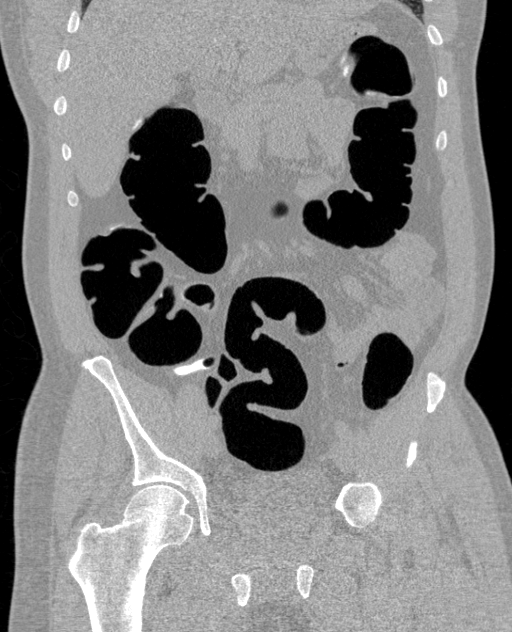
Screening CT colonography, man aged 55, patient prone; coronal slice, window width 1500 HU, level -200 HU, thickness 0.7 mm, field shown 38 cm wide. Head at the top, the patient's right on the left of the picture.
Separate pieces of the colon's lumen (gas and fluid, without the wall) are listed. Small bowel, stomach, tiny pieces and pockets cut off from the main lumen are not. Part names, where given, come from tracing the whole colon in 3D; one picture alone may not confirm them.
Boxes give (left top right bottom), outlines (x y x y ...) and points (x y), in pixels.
Colon lumen: 7 pieces.
1. Ascending colon, on the patient's right: outline (118 229 142 231 154 244 151 249 139 248 143 256 129 262 133 277 140 277 140 268 152 262 162 271 154 291 124 333 111 338 95 323 92 305 97 297 87 298 81 281 83 272 99 272 105 265 85 265 82 257 92 239 107 237); 3.4 cm wide; no fluid.
2. Transverse colon running into the right colic (hepatic) flexure, on the patient's right: outline (164 108 190 111 201 126 202 138 190 145 202 146 207 151 210 170 205 182 193 183 196 188 204 188 196 200 200 203 207 195 217 200 223 214 226 245 222 265 210 273 186 263 142 224 142 218 130 204 135 195 127 195 121 183 127 161 141 159 139 153 130 150 132 136); 4.6 cm wide; no fluid.
3. Upper cecum or lowest ascending colon, on the patient's right: outline (166 289 171 291 173 297 172 305 164 317 171 321 180 310 186 310 199 325 201 338 196 351 185 359 168 364 149 364 132 350 129 337 156 312 158 306 155 304 164 296); 3.5 cm wide; filled with gas.
4. Sigmoid colon near the rectum, near the midline: outline (264 277 299 283 313 293 324 311 321 326 302 333 294 310 275 319 267 316 255 300 250 301 261 324 249 338 255 341 262 334 289 350 306 382 304 396 295 407 245 403 248 411 300 429 301 456 293 465 274 470 255 467 228 449 220 411 233 387 255 381 271 385 274 381 267 367 259 371 245 368 239 357 229 353 225 341 234 294 248 281); 3.7 cm wide; gas only.
5. Transverse colon, on the patient's left: outline (404 100 415 111 415 119 410 128 400 129 412 134 414 145 412 162 402 164 409 168 404 176 410 178 411 194 407 203 400 203 408 211 403 225 394 228 383 243 370 246 346 247 312 232 303 216 311 201 321 201 328 220 332 214 328 199 334 192 351 194 355 190 367 201 373 200 351 172 349 146 353 140 362 139 354 133 354 122 362 110 387 109 390 103); 3.9 cm wide; no fluid.
6. Left colic (splenic) flexure, on the patient's left: (351 37 411 95); 3.5 cm wide; no fluid.
7. Sigmoid-descending junction, on the patient's left: (362 334 412 408); 3.2 cm wide; filled with gas.